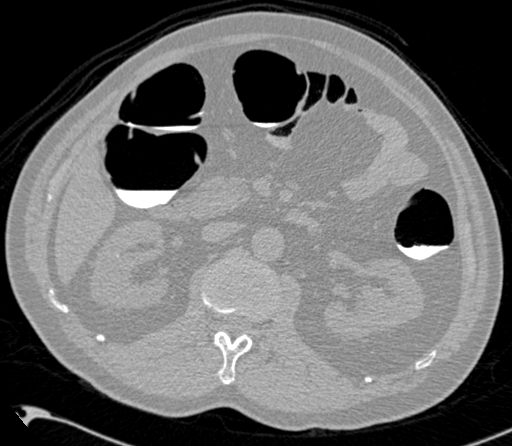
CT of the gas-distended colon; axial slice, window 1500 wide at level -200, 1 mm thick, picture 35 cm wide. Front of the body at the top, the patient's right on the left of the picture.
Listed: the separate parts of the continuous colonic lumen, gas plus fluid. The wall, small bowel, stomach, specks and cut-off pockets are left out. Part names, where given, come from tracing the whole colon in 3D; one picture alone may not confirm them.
Boxes give (left top right bottom), outlines (x y x y ...) and points (x y), in pixels.
Patient supine (face up): fluid settles along the back wall.
Height: about 10 cm above the iliac crests. The open lumen of the colon shows in 4 places.
| Part | Side | Place | Width | Content |
| --- | --- | --- | --- | --- |
| hepatic flexure running into the ascending colon | on the patient's right | (105 125 206 207) | 4.8 cm | 15% of it is fluid, tagged bright, near 970 HU, up to 14 mm deep, fluid at (116 187 176 207) |
| transverse colon near the hepatic flexure | on the patient's right | (119 64 204 125) | 3.7 cm | gas, with bright residue at its wall |
| transverse colon | near the midline | (233 50 305 126) | 4.2 cm | a little fluid, tagged bright, near 910 HU, up to 3 mm deep, fluid at (255 122 277 126) |
| descending colon | on the patient's left | (395 189 452 259) | 3.6 cm | fluid fills about 15%, tagged (1010 HU), up to 12 mm deep, fluid at (398 243 448 259) |